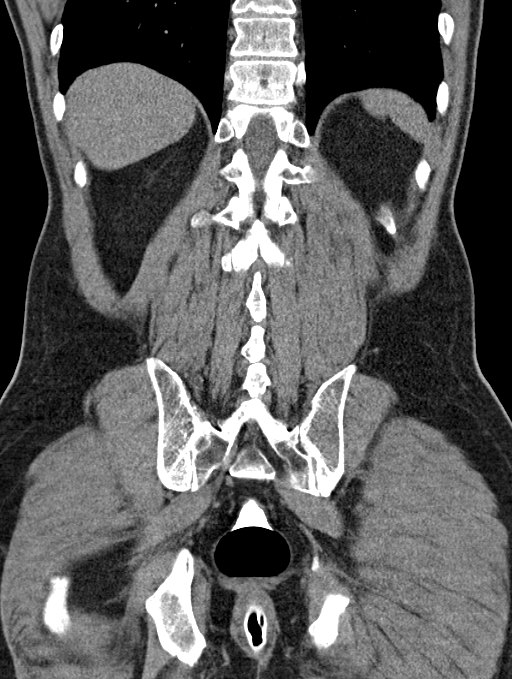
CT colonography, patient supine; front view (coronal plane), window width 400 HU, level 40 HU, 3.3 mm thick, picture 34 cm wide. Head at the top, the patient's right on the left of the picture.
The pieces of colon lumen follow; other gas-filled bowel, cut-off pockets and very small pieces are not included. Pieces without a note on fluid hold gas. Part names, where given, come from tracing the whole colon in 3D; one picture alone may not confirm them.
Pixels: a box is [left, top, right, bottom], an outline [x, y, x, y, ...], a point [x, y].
The open lumen of the colon shows in one place.
1. Rectum, near the midline: outline [250, 500, 256, 502, 263, 512, 265, 523, 286, 547, 287, 559, 275, 572, 232, 573, 222, 569, 218, 563, 220, 543, 233, 533, 242, 508]; 3.4 cm wide; 20% of it is fluid, contrast-tagged, about 1000 HU, fluid at [233, 500, 271, 531].